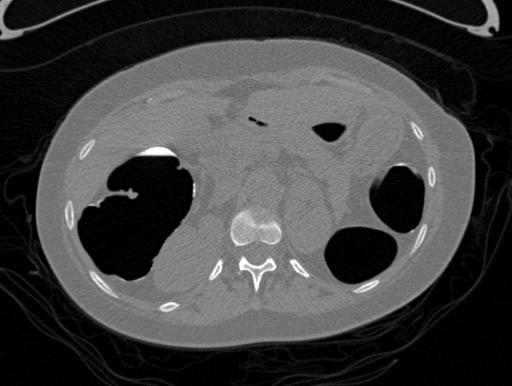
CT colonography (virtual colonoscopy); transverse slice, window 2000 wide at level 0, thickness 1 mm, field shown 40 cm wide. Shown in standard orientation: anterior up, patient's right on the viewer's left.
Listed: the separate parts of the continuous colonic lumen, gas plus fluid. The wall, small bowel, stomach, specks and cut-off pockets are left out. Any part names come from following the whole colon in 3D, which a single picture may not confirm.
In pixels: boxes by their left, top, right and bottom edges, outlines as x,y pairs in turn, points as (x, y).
Patient prone (face down): fluid settles along the front wall.
Level: about 15 cm above the iliac crests. 3 separate pieces of colon lumen.
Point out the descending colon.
On the patient's left, (l=325, t=227, r=396, b=283), 4.2 cm wide, no fluid.
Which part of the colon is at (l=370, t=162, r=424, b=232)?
Transverse colon near the left colic (splenic) flexure, 3.8 cm wide, a trace of fluid.
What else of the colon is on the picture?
Transverse colon running into the right colic (hepatic) flexure, on the patient's right, outline (155,146,176,154,175,168,190,175,189,208,164,239,145,274,126,279,103,272,85,249,78,222,87,207,99,208,107,197,135,199,137,191,130,186,127,190,111,190,108,179,115,169,134,157,174,156,135,155), 5.7 cm wide, a little fluid, tagged (1510 HU), up to 9 mm deep, fluid at (l=137, t=146, r=176, b=156).